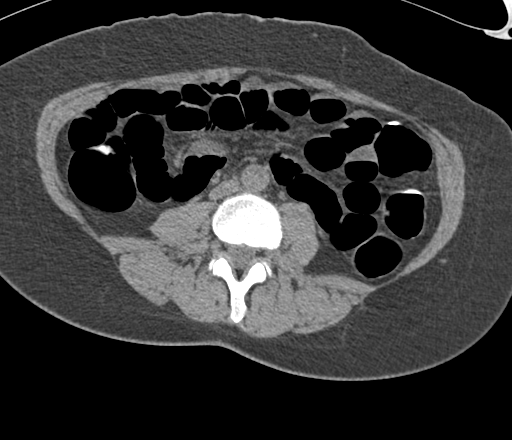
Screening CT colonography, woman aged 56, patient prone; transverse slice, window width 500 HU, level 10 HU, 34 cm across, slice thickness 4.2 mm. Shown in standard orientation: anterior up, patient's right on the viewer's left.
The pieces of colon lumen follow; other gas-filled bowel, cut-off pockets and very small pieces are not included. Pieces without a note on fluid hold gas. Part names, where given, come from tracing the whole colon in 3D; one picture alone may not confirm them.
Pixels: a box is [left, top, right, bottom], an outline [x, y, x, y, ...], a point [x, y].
Level: about 4 cm above the top of the iliac crests. Colon lumen: 4 pieces.
Ascending colon, on the patient's right, at [69, 151, 134, 209]: 2.8 cm wide. Descending colon, on the patient's left, at [357, 239, 396, 275]: 2.2 cm wide. Transverse colon, on the patient's left, at [376, 126, 430, 175]: 2.6 cm wide. Transverse colon, on the patient's left, at [388, 189, 422, 237]: 2.0 cm wide, fluid fills about 10%, tagged (300 HU), up to 5 mm deep, fluid at [397, 189, 420, 195].
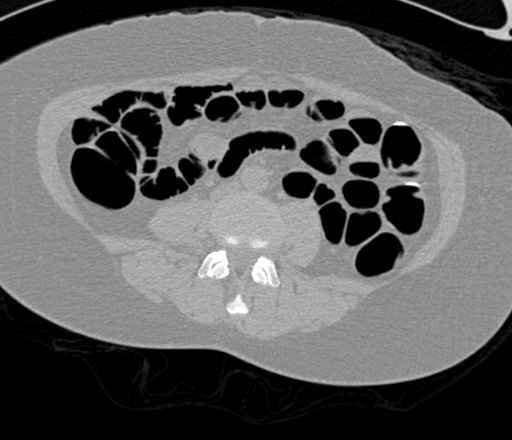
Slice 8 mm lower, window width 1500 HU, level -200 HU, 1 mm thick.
4 separate pieces of colon lumen.
Ascending colon, on the patient's right, at [71, 132, 135, 208]: 3.0 cm wide. Descending colon, on the patient's left, at [356, 233, 402, 275]: 2.1 cm wide. Transverse colon, on the patient's left, at [381, 126, 420, 167]: 2.2 cm wide. Transverse colon, on the patient's left, at [383, 181, 423, 233]: 2.2 cm wide, about 5% fluid, tagged (420 HU), up to 5 mm deep, fluid at [404, 181, 418, 187].
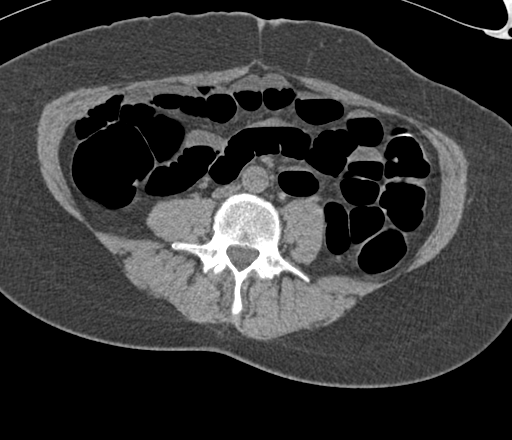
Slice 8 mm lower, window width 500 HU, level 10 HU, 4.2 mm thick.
Colon lumen: 5 pieces.
Ascending colon, on the patient's right, at [73, 124, 152, 206]: 4.1 cm wide. Ascending colon, on the patient's right, at outline [159, 117, 167, 119, 180, 130, 180, 137, 176, 146, 162, 159, 159, 159, 156, 156, 150, 142, 141, 129, 145, 124, 151, 120, 156, 120]: 2.0 cm wide. Descending colon, on the patient's left, at [359, 232, 405, 270]: 2.1 cm wide. Transverse colon, on the patient's left, at [381, 184, 423, 229]: 2.2 cm wide. Transverse colon, on the patient's left, at [386, 137, 428, 176]: 1.5 cm wide.